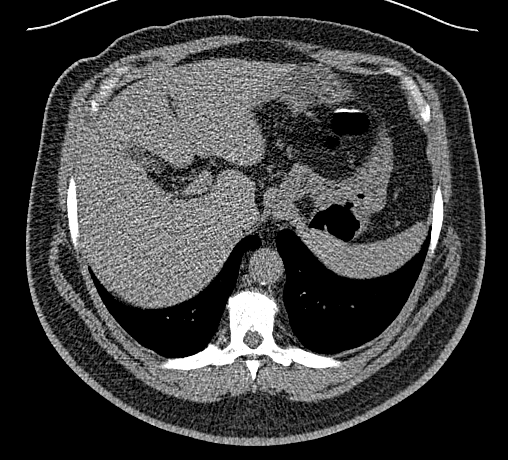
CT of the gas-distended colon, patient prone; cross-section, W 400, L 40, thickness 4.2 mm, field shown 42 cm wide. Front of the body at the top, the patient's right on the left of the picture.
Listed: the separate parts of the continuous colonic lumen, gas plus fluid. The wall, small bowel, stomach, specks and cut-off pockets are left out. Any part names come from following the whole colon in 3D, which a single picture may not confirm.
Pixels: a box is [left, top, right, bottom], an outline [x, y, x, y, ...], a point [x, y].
The slice lies about 20 cm above the iliac crests. One piece of colon lumen.
Transverse colon, on the patient's left, at [335, 110, 365, 131]: 1.8 cm wide, filled with gas.